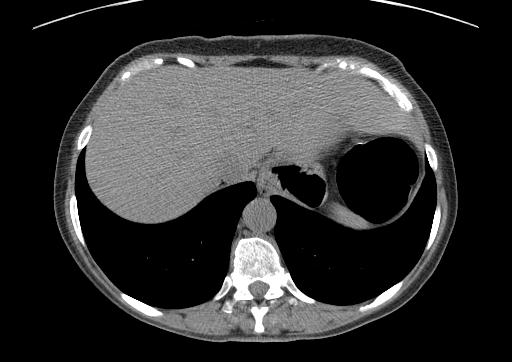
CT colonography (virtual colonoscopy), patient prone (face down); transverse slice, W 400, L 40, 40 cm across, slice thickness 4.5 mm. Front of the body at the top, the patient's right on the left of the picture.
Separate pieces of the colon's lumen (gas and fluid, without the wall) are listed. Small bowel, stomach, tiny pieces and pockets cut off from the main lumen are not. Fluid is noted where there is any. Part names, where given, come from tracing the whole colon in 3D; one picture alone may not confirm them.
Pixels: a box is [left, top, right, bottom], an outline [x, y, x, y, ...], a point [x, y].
Level: about 19 cm above the iliac crests. The open lumen of the colon shows in one place.
| Part | Side | Place | Width |
| --- | --- | --- | --- |
| splenic flexure | on the patient's left | [338, 140, 416, 220] | 5.2 cm |